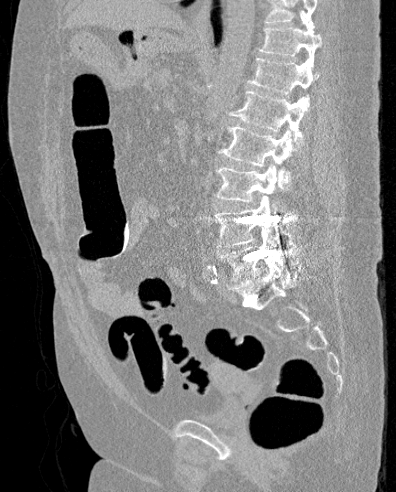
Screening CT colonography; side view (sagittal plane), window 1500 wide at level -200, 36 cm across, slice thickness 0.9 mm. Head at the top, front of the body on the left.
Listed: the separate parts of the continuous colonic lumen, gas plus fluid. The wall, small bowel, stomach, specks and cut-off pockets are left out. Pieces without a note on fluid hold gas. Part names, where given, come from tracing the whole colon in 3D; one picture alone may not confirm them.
Boxes give (left top right bottom), outlines (x y x y ...) and points (x y), in pixels.
Position: supine, as the fluid layers on the back side.
The plane lies 2 cm left of the midline. 8 separate pieces of colon lumen.
1. Transverse colon: (72 74 108 126); 3.2 cm wide.
2. Transverse colon: (73 128 128 259); 3.6 cm wide; a little fluid, tagged bright, near 780 HU, up to 7 mm deep, fluid at (121 225 128 251).
3. Sigmoid colon: (138 278 170 306); 1.9 cm wide.
4. Sigmoid colon: outline (165 324 168 324 171 327 168 334 171 336 179 335 181 340 181 346 185 347 187 350 187 354 178 362 174 362 172 359 174 353 166 351 162 344 163 338 160 337 159 330 162 327 162 325); 1.6 cm wide.
5. Sigmoid colon: outline (193 357 195 361 199 362 197 366 199 369 206 372 205 376 208 381 201 393 198 391 200 386 196 382 190 381 187 377 191 374 191 371 189 369 183 372 181 371 181 368 186 365); 1.3 cm wide.
6. Sigmoid colon: outline (215 329 225 330 229 338 231 340 234 339 233 343 236 346 244 342 245 336 252 336 262 347 263 354 261 360 254 366 244 370 212 353 206 344 206 338 208 333); 2.3 cm wide; gas-filled; some tagged residue lies along the wall.
7. Rectum: (250 397 322 448); 4.5 cm wide.
8. Rectum near the sigmoid colon: (277 360 322 397); 3.0 cm wide.